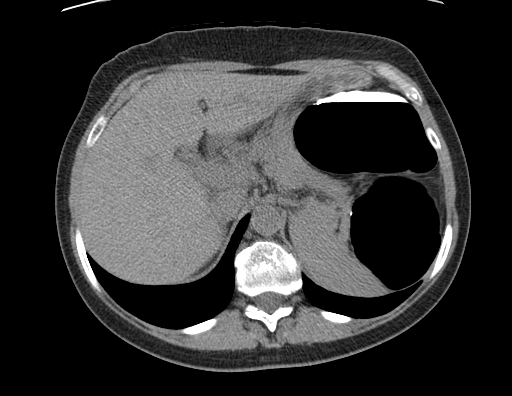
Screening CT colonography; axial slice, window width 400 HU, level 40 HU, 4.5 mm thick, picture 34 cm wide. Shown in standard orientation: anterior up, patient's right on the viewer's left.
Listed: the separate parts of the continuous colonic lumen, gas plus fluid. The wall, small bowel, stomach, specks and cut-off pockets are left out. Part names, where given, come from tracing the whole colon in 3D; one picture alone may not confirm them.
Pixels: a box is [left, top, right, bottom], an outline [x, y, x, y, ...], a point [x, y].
Patient prone: fluid settles along the anterior wall.
Level: about 15 cm above the top of the iliac crests. 2 separate pieces of colon lumen.
| Part | Side | Place | Width | Content |
| --- | --- | --- | --- | --- |
| left colic (splenic) flexure running into the transverse colon | on the patient's left | [295, 91, 435, 171] | 5.4 cm | 10% of it is fluid, tagged (690 HU), up to 10 mm deep, fluid at [314, 91, 408, 105] |
| descending colon running into the left colic (splenic) flexure | on the patient's left | [352, 181, 439, 287] | 5.3 cm | gas-filled, no fluid |
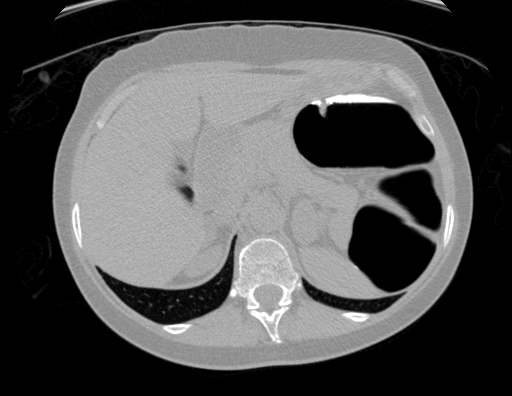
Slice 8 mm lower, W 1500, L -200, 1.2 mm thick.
Colon lumen: 3 pieces.
| Part | Side | Place | Width | Content |
| --- | --- | --- | --- | --- |
| left colic (splenic) flexure running into the transverse colon | on the patient's left | [293, 95, 433, 167] | 4.8 cm | 5% of it is fluid, tagged bright, near 720 HU, up to 9 mm deep, fluid at [313, 95, 395, 107] |
| descending colon near the left colic (splenic) flexure | on the patient's left | [349, 207, 434, 291] | 4.3 cm | no fluid |
| descending colon | on the patient's left | outline [420, 170, 428, 174, 432, 189, 440, 204, 440, 219, 436, 228, 420, 223, 396, 197, 381, 188, 382, 182, 389, 178] | 2.5 cm | filled with gas |
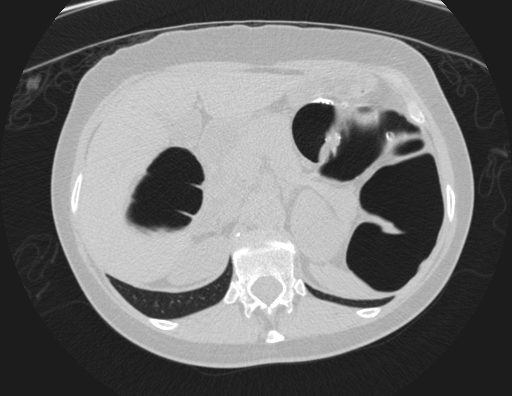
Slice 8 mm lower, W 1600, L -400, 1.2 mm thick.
The open lumen of the colon shows in 5 places.
| Part | Side | Place | Width | Content |
| --- | --- | --- | --- | --- |
| right colic (hepatic) flexure | on the patient's right | [130, 148, 203, 227] | 3.1 cm | gas-filled, no fluid |
| transverse colon | on the patient's left | [292, 98, 333, 161] | 2.3 cm | fluid fills about 5%, tagged (450 HU), up to 5 mm deep, fluid at [309, 98, 333, 105] |
| transverse colon | on the patient's left | outline [388, 112, 403, 117, 417, 129, 385, 130, 377, 156, 350, 179, 342, 180, 322, 173, 322, 168, 330, 157, 337, 156, 344, 136, 347, 139, 354, 127, 359, 132, 377, 130] | 2.3 cm | gas only |
| descending colon | on the patient's left | [347, 154, 442, 290] | 4.3 cm | gas only |
| left colic (splenic) flexure | on the patient's left | [397, 140, 422, 153] | 0.7 cm | filled with gas |